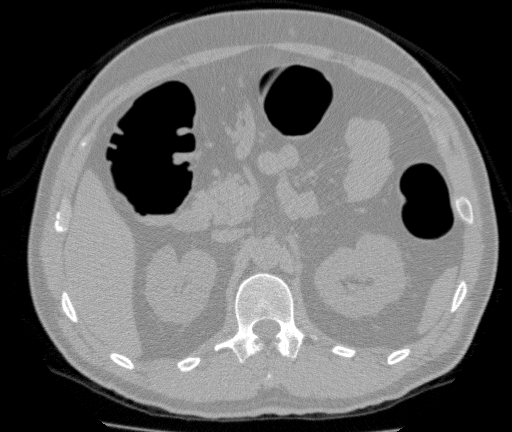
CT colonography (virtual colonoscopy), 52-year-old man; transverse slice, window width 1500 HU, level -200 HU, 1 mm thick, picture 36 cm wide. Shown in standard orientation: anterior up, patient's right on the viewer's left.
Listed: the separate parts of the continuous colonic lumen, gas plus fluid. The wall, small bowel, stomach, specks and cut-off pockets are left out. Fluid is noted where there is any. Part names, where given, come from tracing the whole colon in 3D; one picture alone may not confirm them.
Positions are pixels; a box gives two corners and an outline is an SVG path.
The fluid lies against the posterior wall of the bowel, so the patient is supine (face up).
Level: about 12 cm above the top of the iliac crests. The open lumen of the colon shows in 3 places.
| Part | Side | Place | Width | Content |
| --- | --- | --- | --- | --- |
| hepatic flexure | on the patient's right | x1=107 y1=81 x2=194 y2=224 | 4.2 cm | a little fluid, untagged (40 HU), up to 8 mm deep, fluid at x1=139 y1=214 x2=169 y2=224 |
| transverse colon | near the midline | x1=264 y1=65 x2=331 y2=134 | 4.1 cm | gas |
| descending colon | on the patient's left | x1=400 y1=164 x2=452 y2=238 | 3.3 cm | gas |
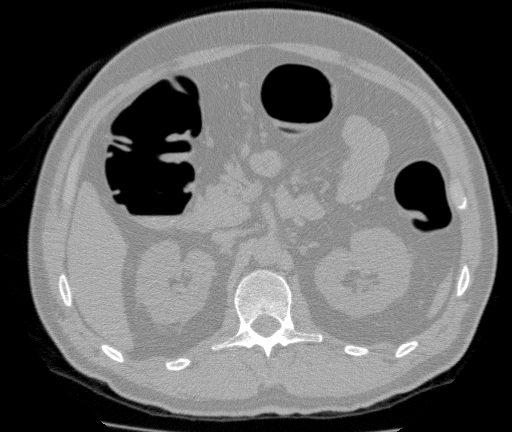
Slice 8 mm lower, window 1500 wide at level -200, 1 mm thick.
The open lumen of the colon shows in 3 places.
| Part | Side | Place | Width | Content |
| --- | --- | --- | --- | --- |
| hepatic flexure | on the patient's right | x1=106 y1=76 x2=200 y2=229 | 4.2 cm | 5% of it is fluid, untagged (40 HU), up to 13 mm deep, fluid at x1=132 y1=211 x2=185 y2=229 |
| transverse colon | near the midline | x1=261 y1=64 x2=331 y2=122 | 4.0 cm | gas |
| descending colon | on the patient's left | x1=395 y1=162 x2=450 y2=230 | 3.2 cm | gas |
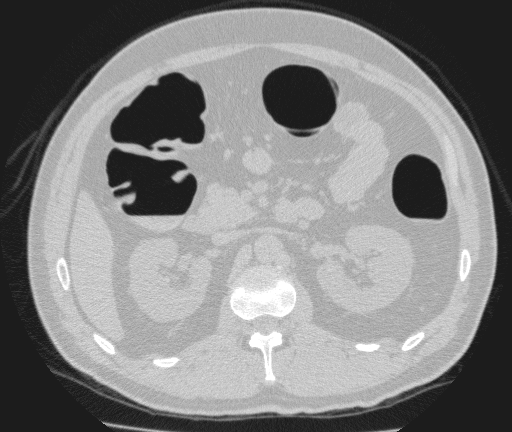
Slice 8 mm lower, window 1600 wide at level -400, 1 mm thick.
The open lumen of the colon shows in 4 places.
| Part | Side | Place | Width | Content |
| --- | --- | --- | --- | --- |
| hepatic flexure running into the ascending colon | on the patient's right | outline M113 149L157 161H178L185 166L170 176L175 183L190 174L195 180V190L185 211L187 216L177 227L152 231L127 217L123 205H131L136 192L115 195V191L129 187L130 180L109 184L107 161Z | 3.7 cm | about 15% fluid, not tagged, about 50 HU, up to 15 mm deep, fluid at x1=127 y1=212 x2=187 y2=232 |
| transverse colon running into the hepatic flexure | on the patient's right | x1=111 y1=73 x2=204 y2=148 | 3.9 cm | gas |
| transverse colon | near the midline | x1=263 y1=65 x2=335 y2=129 | 4.4 cm | gas |
| descending colon | on the patient's left | x1=393 y1=155 x2=446 y2=218 | 3.6 cm | gas |